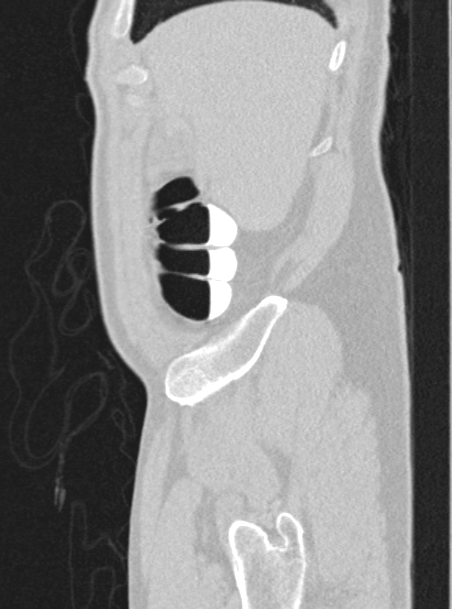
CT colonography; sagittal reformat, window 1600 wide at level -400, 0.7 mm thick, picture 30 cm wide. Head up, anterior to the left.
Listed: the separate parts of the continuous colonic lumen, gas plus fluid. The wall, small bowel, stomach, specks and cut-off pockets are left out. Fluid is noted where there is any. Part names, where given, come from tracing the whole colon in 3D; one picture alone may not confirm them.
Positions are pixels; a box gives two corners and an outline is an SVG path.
The fluid lies against the posterior wall of the bowel, so the patient is supine (lying on the back).
The plane lies 12 cm right of the midline. The open lumen of the colon shows in 3 places.
Ascending colon at outline M179 178H188L197 193L192 198L165 207L182 211L191 204L201 207L213 205L227 214L236 225V234L230 244H169L160 237L157 228L167 219L158 218L156 196L166 184Z: 2.5 cm wide, about 25% fluid, tagged (820 HU), up to 21 mm deep, fluid at x1=205 y1=205 x2=236 y2=244. Ascending colon at x1=158 y1=245 x2=236 y2=275: 1.8 cm wide, 40% of it is fluid, tagged bright, near 850 HU, up to 20 mm deep, fluid at x1=207 y1=249 x2=236 y2=275. Upper cecum or lowest ascending colon at x1=160 y1=273 x2=230 y2=319: 2.5 cm wide, about 30% fluid, tagged bright, near 820 HU, up to 16 mm deep, fluid at x1=206 y1=279 x2=230 y2=318.